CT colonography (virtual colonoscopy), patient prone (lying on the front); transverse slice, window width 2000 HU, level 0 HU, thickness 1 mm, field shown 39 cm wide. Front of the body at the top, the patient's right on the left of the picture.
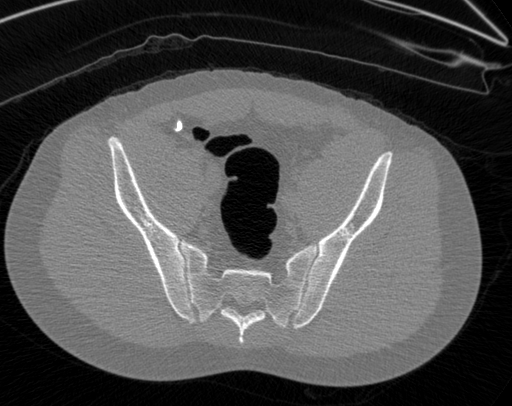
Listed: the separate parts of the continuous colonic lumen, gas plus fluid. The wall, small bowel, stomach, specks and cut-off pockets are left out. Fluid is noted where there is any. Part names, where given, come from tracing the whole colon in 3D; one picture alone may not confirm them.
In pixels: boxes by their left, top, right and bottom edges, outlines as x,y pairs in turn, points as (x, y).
Height: about 8 cm below the top of the iliac crests. Colon lumen: one piece.
1. Sigmoid colon near the rectum, near the midline: (l=221, t=148, r=278, b=257); 3.4 cm wide.